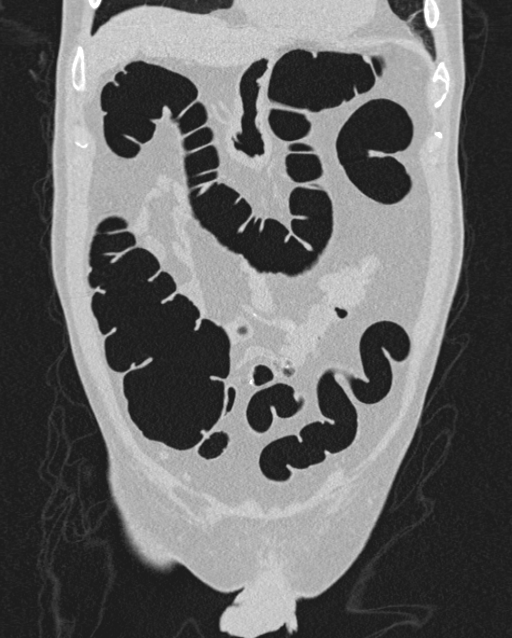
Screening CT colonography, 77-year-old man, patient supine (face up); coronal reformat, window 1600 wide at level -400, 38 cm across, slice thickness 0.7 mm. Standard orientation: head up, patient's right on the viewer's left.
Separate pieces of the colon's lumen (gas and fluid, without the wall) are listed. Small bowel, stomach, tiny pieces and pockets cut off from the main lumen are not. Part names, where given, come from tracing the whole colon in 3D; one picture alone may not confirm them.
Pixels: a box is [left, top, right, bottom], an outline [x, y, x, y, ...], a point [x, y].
15 separate pieces of colon lumen.
1. Colon, on the patient's right: outline [108, 218, 121, 219, 125, 227, 105, 234, 127, 232, 134, 238, 133, 245, 102, 253, 113, 255, 111, 264, 133, 249, 146, 250, 159, 266, 146, 280, 162, 272, 175, 285, 160, 303, 182, 295, 198, 311, 194, 331, 206, 319, 227, 336, 228, 373, 208, 377, 223, 384, 220, 414, 190, 447, 146, 437, 131, 417, 124, 377, 153, 358, 132, 361, 123, 371, 108, 363, 106, 338, 117, 328, 100, 330, 92, 301, 106, 290, 89, 281, 92, 242]; 6.3 cm wide; gas only.
2. Colon, on the patient's right: outline [137, 61, 181, 75, 194, 85, 196, 96, 175, 118, 171, 109, 163, 105, 159, 118, 149, 119, 154, 124, 149, 139, 142, 142, 123, 134, 139, 148, 127, 157, 112, 150, 106, 140, 104, 116, 108, 112, 102, 109, 101, 95, 108, 83, 118, 86, 116, 74, 126, 74, 126, 66]; 3.6 cm wide; no fluid.
3. Colon, on the patient's right: outline [197, 102, 200, 103, 205, 111, 205, 121, 197, 127, 183, 133, 179, 126, 180, 123, 177, 120, 179, 120, 186, 111]; 1.4 cm wide; filled with gas.
4. Colon, on the patient's right: outline [206, 127, 211, 131, 210, 140, 206, 143, 201, 144, 200, 146, 192, 149, 186, 149, 184, 147, 185, 138, 193, 134, 195, 131]; 1.2 cm wide; gas-filled, no fluid.
5. Colon, on the patient's right: outline [209, 145, 211, 145, 216, 152, 218, 164, 216, 167, 200, 171, 195, 176, 198, 177, 209, 174, 210, 172, 215, 172, 215, 177, 189, 187, 187, 170, 185, 167, 185, 158, 190, 154, 208, 147]; 1.6 cm wide; filled with gas.
6. Colon, across the midline: outline [215, 182, 238, 194, 234, 205, 242, 198, 250, 207, 237, 234, 253, 218, 254, 224, 260, 219, 260, 233, 267, 219, 275, 220, 288, 232, 283, 238, 285, 244, 292, 236, 307, 251, 313, 247, 294, 233, 292, 220, 308, 217, 291, 212, 290, 196, 296, 188, 324, 192, 331, 207, 331, 231, 324, 247, 309, 266, 296, 274, 260, 272, 241, 252, 221, 243, 195, 216, 191, 192, 199, 188, 197, 197]; 2.9 cm wide; no fluid.
7. Colon, near the midline: outline [277, 384, 290, 387, 293, 391, 293, 399, 297, 403, 301, 402, 300, 405, 294, 413, 284, 417, 279, 416, 275, 406, 270, 404, 271, 421, 269, 426, 263, 431, 256, 430, 250, 425, 247, 417, 248, 405, 254, 394]; 1.8 cm wide; no fluid.
8. Colon, on the patient's left: outline [327, 372, 332, 373, 354, 408, 353, 439, 336, 452, 325, 448, 324, 458, 306, 467, 294, 467, 287, 462, 285, 467, 289, 475, 286, 479, 271, 479, 260, 466, 266, 446, 290, 435, 296, 436, 301, 443, 301, 430, 313, 422, 335, 424, 333, 418, 322, 413, 319, 405, 318, 385]; 2.1 cm wide; gas only.
9. Colon, on the patient's left: [268, 50, 374, 111]; 4.0 cm wide; filled with gas.
10. Colon, on the patient's left: [269, 110, 309, 140]; 2.1 cm wide; no fluid.
11. Colon, on the patient's left: [286, 154, 321, 181]; 2.0 cm wide; filled with gas.
12. Colon, on the patient's left: [290, 143, 310, 150]; 0.6 cm wide; filled with gas.
13. Colon, on the patient's left: [337, 99, 412, 203]; 3.8 cm wide; gas only.
14. Colon, on the patient's left: outline [383, 321, 399, 325, 408, 338, 408, 350, 403, 359, 397, 360, 384, 346, 380, 347, 390, 367, 390, 385, 379, 400, 364, 402, 356, 397, 350, 380, 353, 378, 367, 384, 370, 382, 361, 357, 361, 338, 372, 324]; 1.9 cm wide; no fluid.
15. Colon, on the patient's left: [372, 58, 380, 74]; 0.6 cm wide; no fluid.